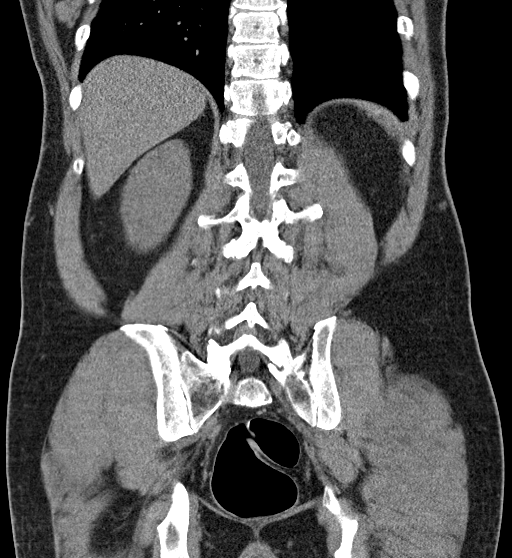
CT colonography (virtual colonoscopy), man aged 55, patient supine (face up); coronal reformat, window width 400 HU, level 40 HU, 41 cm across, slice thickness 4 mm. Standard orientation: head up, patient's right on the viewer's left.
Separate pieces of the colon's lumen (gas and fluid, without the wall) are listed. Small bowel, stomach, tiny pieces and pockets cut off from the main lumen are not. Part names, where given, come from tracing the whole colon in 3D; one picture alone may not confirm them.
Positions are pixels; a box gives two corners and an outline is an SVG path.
Colon lumen: 2 pieces.
1. Colon, near the midline: outline M240 426L246 433H241L242 439L253 456L292 482L295 496L289 506L275 512L244 516L227 509L217 499L213 490L217 458L230 432Z; 4.6 cm wide; filled with gas.
2. Colon, near the midline: outline M257 419L278 424L294 437L297 444V457L293 464L285 465L280 463L261 447L257 439V433L251 426V421Z; 2.5 cm wide; no fluid.